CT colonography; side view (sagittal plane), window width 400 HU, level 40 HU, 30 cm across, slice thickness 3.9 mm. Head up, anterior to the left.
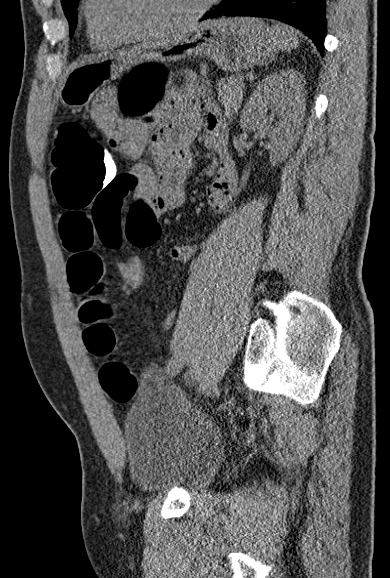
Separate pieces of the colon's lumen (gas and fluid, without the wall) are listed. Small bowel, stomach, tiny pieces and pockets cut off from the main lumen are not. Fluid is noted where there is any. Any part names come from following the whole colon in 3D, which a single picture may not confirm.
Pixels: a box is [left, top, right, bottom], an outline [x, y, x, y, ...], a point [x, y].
Position: supine (face up), as the fluid layers on the posterior side.
The plane lies 6 cm left of the midline. 7 separate pieces of colon lumen.
Transverse colon at [53, 126, 115, 207]: 3.4 cm wide, about 10% fluid, contrast-tagged, about 910 HU, up to 12 mm deep, fluid at [101, 151, 115, 186]. Sigmoid colon at [60, 213, 91, 250]: 2.1 cm wide. Sigmoid colon at [67, 253, 101, 290]: 2.5 cm wide. Sigmoid colon at [80, 302, 101, 321]: 1.4 cm wide. Sigmoid colon at [84, 325, 113, 354]: 2.2 cm wide. Sigmoid colon at [100, 364, 134, 401]: 2.2 cm wide. Descending colon at [121, 67, 162, 112]: 2.7 cm wide.